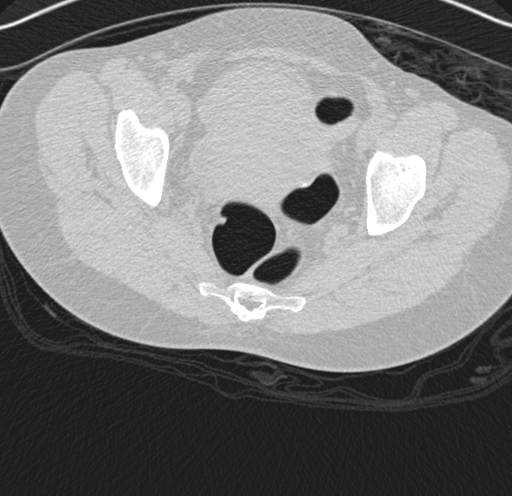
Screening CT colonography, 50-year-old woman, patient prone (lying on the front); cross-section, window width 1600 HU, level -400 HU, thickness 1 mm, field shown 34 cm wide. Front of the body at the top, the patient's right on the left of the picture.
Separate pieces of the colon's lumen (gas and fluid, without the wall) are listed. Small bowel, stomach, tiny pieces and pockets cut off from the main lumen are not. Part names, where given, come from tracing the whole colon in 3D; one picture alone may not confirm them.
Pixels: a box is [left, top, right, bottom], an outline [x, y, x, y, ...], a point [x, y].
The slice lies about 10 cm below the iliac crests. Colon lumen: 4 pieces.
1. Rectosigmoid region, near the midline: [213, 203, 274, 274]; 3.4 cm wide; no fluid.
2. Rectum, near the midline: outline [291, 250, 295, 252, 297, 256, 295, 264, 288, 274, 273, 282, 261, 280, 255, 277, 255, 270, 264, 262]; 1.6 cm wide; filled with gas.
3. Sigmoid colon, on the patient's left: outline [322, 175, 329, 176, 337, 188, 336, 200, 330, 208, 321, 217, 310, 223, 289, 216, 283, 210, 285, 199, 294, 191, 309, 187]; 2.3 cm wide; no fluid.
4. Sigmoid colon, on the patient's left: [316, 98, 351, 123]; 1.6 cm wide; no fluid.
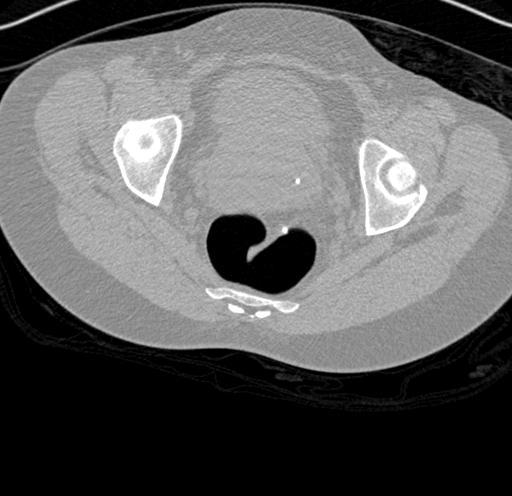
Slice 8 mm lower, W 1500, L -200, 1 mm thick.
One piece of colon lumen.
1. Rectum near the sigmoid colon, near the midline: [207, 215, 315, 293]; 3.0 cm wide; no fluid.
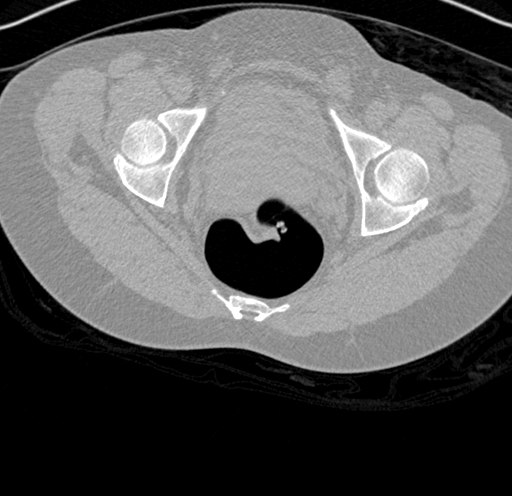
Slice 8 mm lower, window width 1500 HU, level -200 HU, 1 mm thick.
Colon lumen: one piece.
1. Rectum near the sigmoid colon, near the midline: outline [269, 201, 277, 201, 284, 211, 296, 213, 315, 230, 322, 243, 321, 259, 312, 275, 295, 290, 277, 297, 263, 297, 230, 286, 214, 274, 205, 254, 210, 227, 225, 219, 236, 222, 254, 244, 279, 242, 278, 229, 281, 234, 288, 229, 285, 222, 281, 219, 271, 224, 258, 217, 259, 208]; 3.8 cm wide; no fluid.